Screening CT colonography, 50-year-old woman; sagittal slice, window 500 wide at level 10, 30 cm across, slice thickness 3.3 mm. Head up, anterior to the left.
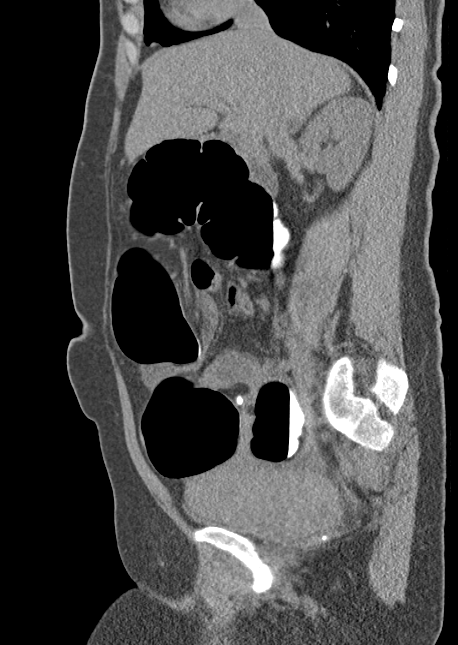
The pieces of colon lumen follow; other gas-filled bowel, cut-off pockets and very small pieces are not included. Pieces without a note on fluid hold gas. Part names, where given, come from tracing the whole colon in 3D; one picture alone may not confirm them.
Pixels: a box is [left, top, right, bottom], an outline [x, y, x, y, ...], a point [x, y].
Patient supine (lying on the back): fluid settles along the back wall.
The plane lies 4 cm right of the midline. The open lumen of the colon shows in 4 places.
Transverse colon at [113, 251, 198, 362]: 4.5 cm wide. Right colic (hepatic) flexure running into the ascending colon at outline [170, 141, 198, 142, 200, 155, 205, 143, 220, 142, 239, 157, 247, 171, 246, 182, 260, 187, 270, 203, 275, 204, 275, 219, 287, 232, 286, 243, 273, 262, 270, 257, 264, 264, 248, 264, 240, 261, 239, 254, 216, 254, 202, 233, 211, 217, 199, 221, 203, 200, 195, 205, 191, 224, 180, 215, 175, 217, 181, 225, 177, 231, 146, 231, 136, 224, 130, 178, 138, 163, 148, 164, 151, 149]: 4.3 cm wide, fluid fills about 5%, contrast-tagged, about 590 HU, up to 11 mm deep, fluid at [271, 204, 287, 262]. Cecum at [142, 378, 237, 476]: 5.6 cm wide. Sigmoid colon at [252, 384, 302, 459]: 3.0 cm wide, 25% of it is fluid, tagged (900 HU), up to 12 mm deep, fluid at [285, 389, 302, 458].